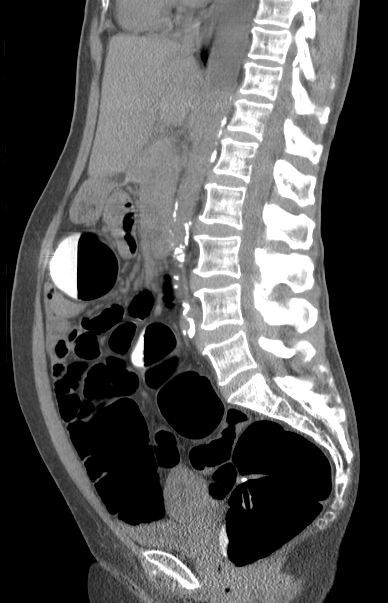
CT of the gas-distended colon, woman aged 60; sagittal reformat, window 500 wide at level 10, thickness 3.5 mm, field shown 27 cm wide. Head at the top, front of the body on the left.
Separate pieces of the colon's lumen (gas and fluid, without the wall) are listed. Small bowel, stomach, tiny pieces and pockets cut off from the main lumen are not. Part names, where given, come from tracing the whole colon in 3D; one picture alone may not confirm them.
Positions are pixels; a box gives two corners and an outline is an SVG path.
Position: prone, as the fluid layers on the anterior side.
The plane lies in the midline. 6 separate pieces of colon lumen.
Colon at x1=49 y1=234 x2=116 y2=298: 4.0 cm wide, 45% of it is fluid, tagged bright, near 320 HU, up to 23 mm deep, fluid at x1=49 y1=234 x2=80 y2=297. Colon at outline M120 399L136 405L155 468L161 513L148 520L128 521L119 516L118 510H109L96 486L109 471L102 470L92 479L86 462L93 454L82 458L69 428L74 423H89Z: 4.1 cm wide, gas-filled, no fluid. Colon at x1=132 y1=325 x2=174 y2=365: 2.1 cm wide, fluid fills about 25%, tagged (320 HU), up to 11 mm deep, fluid at x1=132 y1=333 x2=146 y2=365. Colon at x1=147 y1=363 x2=172 y2=384: 0.9 cm wide, gas only. Colon at x1=158 y1=373 x2=222 y2=437: 3.7 cm wide, filled with gas. Colon at outline M260 422L273 423L281 432L291 433L317 448L328 464L329 489L324 497L315 499L319 510L296 533L268 553L239 564L231 556L222 558L224 548L219 538L230 536L227 519L235 505L229 504L235 490L243 486L248 503L242 489L239 503L234 504L250 520L256 502L248 481L271 476L264 471L241 472L234 460L240 438Z: 4.1 cm wide, a little fluid, near 170 HU, up to 9 mm deep, fluid at x1=219 y1=536 x2=231 y2=547 and x1=221 y1=551 x2=229 y2=558.